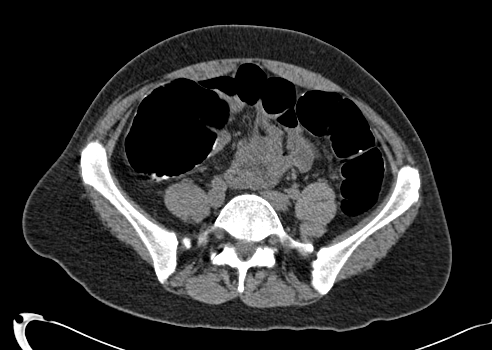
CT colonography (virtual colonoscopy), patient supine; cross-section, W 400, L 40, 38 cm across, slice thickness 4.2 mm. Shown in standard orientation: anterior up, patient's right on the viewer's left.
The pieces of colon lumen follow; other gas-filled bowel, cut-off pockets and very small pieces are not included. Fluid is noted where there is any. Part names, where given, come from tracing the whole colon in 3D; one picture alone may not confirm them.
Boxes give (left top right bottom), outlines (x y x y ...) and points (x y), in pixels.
Height: about 2 cm below the top of the iliac crests. Colon lumen: 4 pieces.
1. Cecum near the ascending colon, on the patient's right: (126 80 226 174); 5.4 cm wide; gas, with bright residue at its wall.
2. Sigmoid colon, on the patient's left: (297 91 336 134); 2.8 cm wide.
3. Sigmoid-descending junction, on the patient's left: outline (345 100 350 101 359 111 373 140 365 147 339 156 333 146 332 128 337 113); 2.8 cm wide.
4. Sigmoid-descending junction, on the patient's left: (342 149 382 213); 2.6 cm wide.